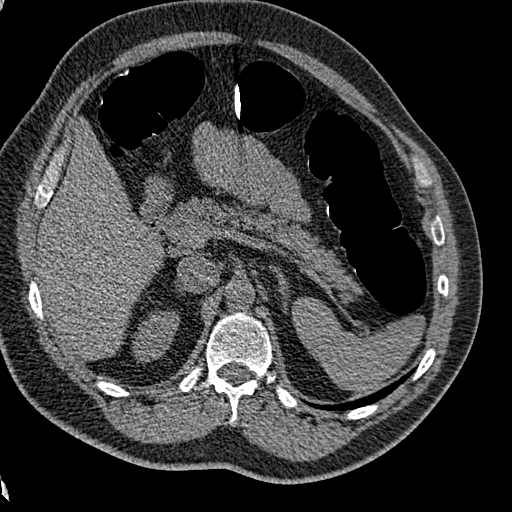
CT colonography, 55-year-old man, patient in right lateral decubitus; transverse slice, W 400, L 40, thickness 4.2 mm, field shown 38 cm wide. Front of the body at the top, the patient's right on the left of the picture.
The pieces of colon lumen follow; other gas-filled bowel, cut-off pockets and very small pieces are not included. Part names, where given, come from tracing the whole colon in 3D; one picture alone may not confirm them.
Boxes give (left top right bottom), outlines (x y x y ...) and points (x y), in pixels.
Height: about 14 cm above the top of the iliac crests. 3 separate pieces of colon lumen.
1. Right colic (hepatic) flexure, on the patient's right: outline (178 52 193 56 200 67 203 79 197 96 181 115 171 108 169 120 156 110 165 126 145 137 138 135 139 142 133 148 121 145 101 122 107 90 131 70); 4.1 cm wide; gas only.
2. Transverse colon, near the midline: (235 62 303 130); 4.2 cm wide; 5% of it is fluid, tagged bright, near 1420 HU, up to 5 mm deep, fluid at (235 88 241 116).
3. Stretch from the descending colon to the transverse colon, on the patient's left: outline (323 113 334 114 332 122 339 116 348 117 377 149 376 160 381 164 377 175 384 180 400 218 388 230 402 228 419 251 423 265 423 297 409 311 387 308 349 261 348 250 341 242 343 231 331 218 330 203 324 194 342 179 334 179 332 174 323 179 314 174 311 155 306 150 308 132); 4.7 cm wide; no fluid.
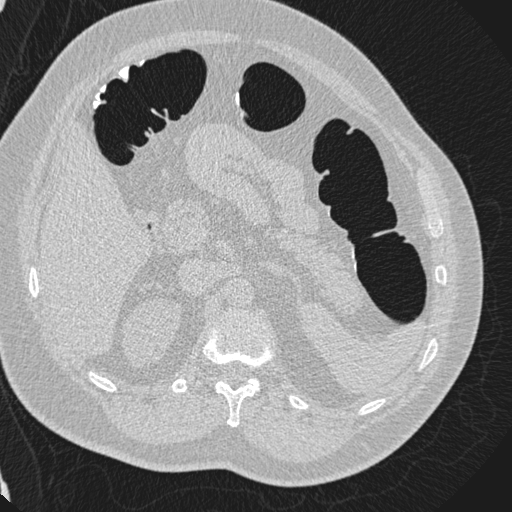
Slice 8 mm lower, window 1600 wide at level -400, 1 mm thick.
Colon lumen: 3 pieces.
1. Right colic (hepatic) flexure, on the patient's right: outline (184 49 199 54 206 67 202 90 192 107 176 120 169 118 165 107 164 115 151 107 150 111 164 120 164 127 154 132 148 126 149 132 143 132 147 141 140 146 130 145 133 156 126 164 111 162 102 153 94 131 93 116 98 107 94 107 94 102 107 102 97 99 97 94 99 99 114 79 126 83 130 66 141 67 147 60); 4.2 cm wide; a little fluid, tagged bright, near 1030 HU, up to 8 mm deep, fluid at (94 101 104 107).
2. Transverse colon, near the midline: (236 62 305 131); 4.4 cm wide; filled with gas.
3. Stretch from the descending colon to the transverse colon, on the patient's left: outline (333 119 348 124 347 135 358 129 368 136 382 161 386 200 392 204 396 223 371 236 396 232 404 237 404 243 413 246 419 257 426 281 424 304 421 312 407 323 391 318 373 301 358 277 355 246 348 239 348 230 332 219 331 206 319 197 320 182 330 171 326 168 318 172 314 168 314 141); 4.6 cm wide; gas, with bright residue at its wall.
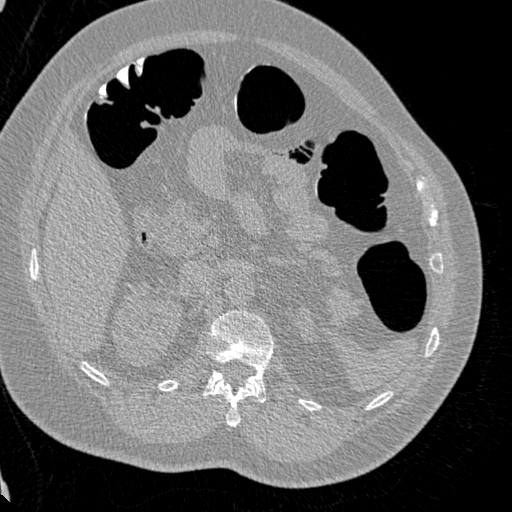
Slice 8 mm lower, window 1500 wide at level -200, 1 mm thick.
The open lumen of the colon shows in 5 places.
1. Right colic (hepatic) flexure running into the ascending colon, on the patient's right: outline (175 49 192 50 202 59 205 75 199 79 200 96 192 99 194 104 181 117 171 114 166 118 159 106 145 103 160 121 151 124 144 119 139 125 143 129 154 128 156 137 128 166 108 165 101 160 90 138 87 115 91 105 112 105 106 89 112 79 129 89 132 64 139 77 148 56); 4.2 cm wide; gas only.
2. Right colic (hepatic) flexure, on the patient's right: (117 67 127 83); 0.7 cm wide; fluid-filled, almost no gas, tagged (1310 HU).
3. Transverse colon, near the midline: (234 65 304 133); 4.5 cm wide; no fluid.
4. Left colic (splenic) flexure running into the transverse colon, on the patient's left: (318 131 387 231); 4.4 cm wide; filled with gas.
5. Descending colon running into the left colic (splenic) flexure, on the patient's left: (357 241 426 331); 4.4 cm wide; gas-filled, no fluid.